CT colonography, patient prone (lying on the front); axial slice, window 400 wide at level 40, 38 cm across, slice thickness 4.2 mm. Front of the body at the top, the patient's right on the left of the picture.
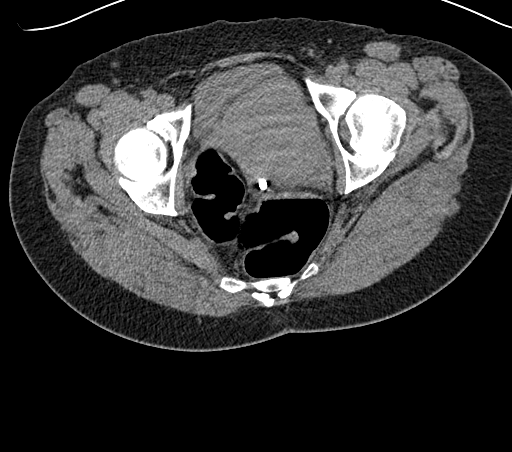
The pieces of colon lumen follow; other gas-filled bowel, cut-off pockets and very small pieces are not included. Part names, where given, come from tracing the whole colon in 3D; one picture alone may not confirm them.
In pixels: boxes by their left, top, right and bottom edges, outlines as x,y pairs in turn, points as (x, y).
Level: about 14 cm below the iliac crests. Colon lumen: 2 pieces.
1. Sigmoid colon, on the patient's right: outline (212,152,229,168,225,174,235,178,242,188,242,194,234,209,226,209,221,214,226,223,234,218,234,225,230,234,220,239,211,237,205,231,193,208,197,200,212,202,218,198,214,191,197,192,193,184,199,174,199,161); 2.1 cm wide; filled with gas.
2. Rectum near the sigmoid colon, near the midline: (l=245, t=200, r=327, b=276); 2.6 cm wide; filled with gas.
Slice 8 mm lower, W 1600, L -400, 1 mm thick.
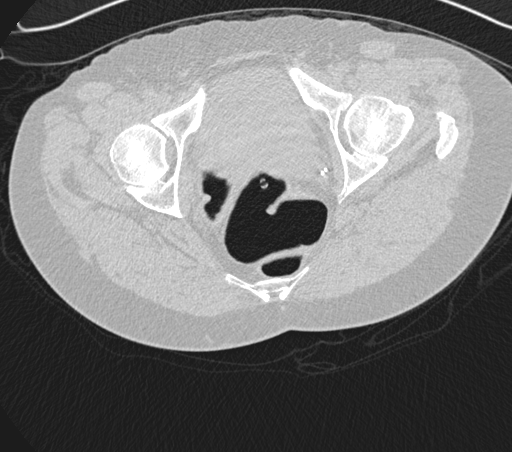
Colon lumen: 3 pieces.
1. Sigmoid colon, on the patient's right: outline (208,175,218,180,223,180,226,188,225,196,218,208,218,211,213,214,213,217,211,217,205,209,206,204,212,198,210,194,204,191,204,181); 1.3 cm wide; no fluid.
2. Rectum near the sigmoid colon, near the midline: outline (263,174,284,185,265,208,267,214,274,215,286,201,312,200,325,207,325,222,318,238,309,244,299,243,244,262,229,252,226,230,243,190); 3.7 cm wide; no fluid.
3. Upper rectum or lowest sigmoid colon, near the midline: (l=262, t=258, r=299, b=275); 1.1 cm wide; gas only.
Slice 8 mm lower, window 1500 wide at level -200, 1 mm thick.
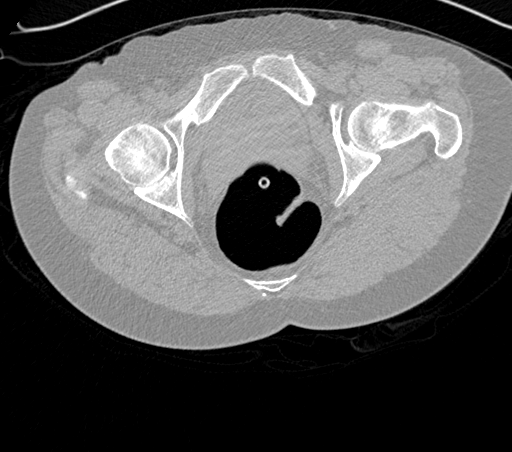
One piece of colon lumen.
1. Rectum, across the midline: (l=216, t=165, r=320, b=269); 4.4 cm wide; gas-filled, no fluid.